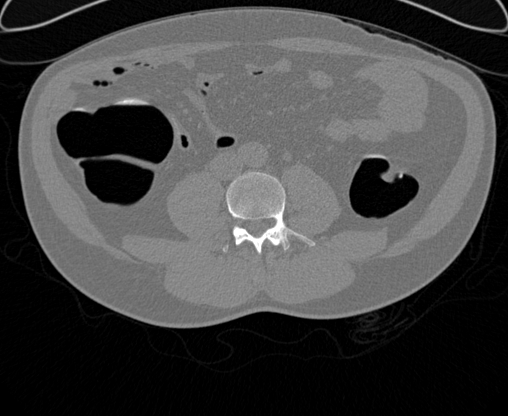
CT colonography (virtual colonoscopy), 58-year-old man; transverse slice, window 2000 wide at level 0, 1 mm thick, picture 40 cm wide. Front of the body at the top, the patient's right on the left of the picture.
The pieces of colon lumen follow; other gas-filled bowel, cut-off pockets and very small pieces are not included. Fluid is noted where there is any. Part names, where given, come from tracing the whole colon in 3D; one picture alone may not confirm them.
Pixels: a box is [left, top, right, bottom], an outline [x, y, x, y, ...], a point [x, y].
Position: prone (lying on the front), as the fluid layers on the anterior side.
Height: about 1 cm above the iliac crests. 3 separate pieces of colon lumen.
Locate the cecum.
On the patient's right, [57, 99, 172, 162], 4.4 cm wide, about 5% fluid, contrast-tagged, about 420 HU, up to 5 mm deep, fluid at [115, 99, 147, 105]; cecum near the ascending colon, on the patient's right, [80, 160, 152, 204], 3.2 cm wide.
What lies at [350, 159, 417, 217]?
Descending colon near the sigmoid colon, 3.1 cm wide, gas-filled; some tagged residue lies along the wall.
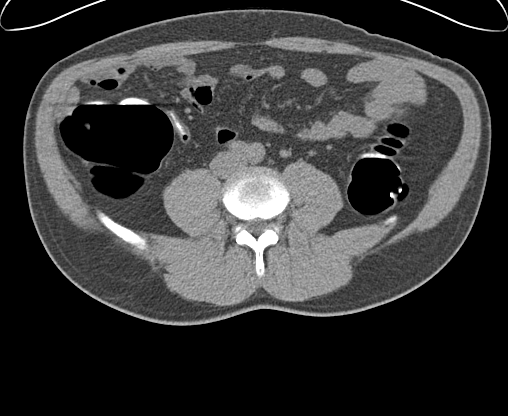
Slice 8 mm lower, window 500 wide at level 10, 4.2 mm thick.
Colon lumen: 4 pieces.
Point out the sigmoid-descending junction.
On the patient's left, [349, 159, 399, 212], 3.0 cm wide, gas, with bright residue at its wall; on the patient's left, [392, 126, 404, 134], 0.7 cm wide.
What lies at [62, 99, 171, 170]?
Cecum, 5.1 cm wide, 5% of it is fluid, tagged bright, near 500 HU, up to 5 mm deep, fluid at [118, 99, 147, 105] and [88, 101, 106, 105].
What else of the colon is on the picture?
Cecum near the ascending colon, on the patient's right, [94, 167, 139, 194], 1.8 cm wide.
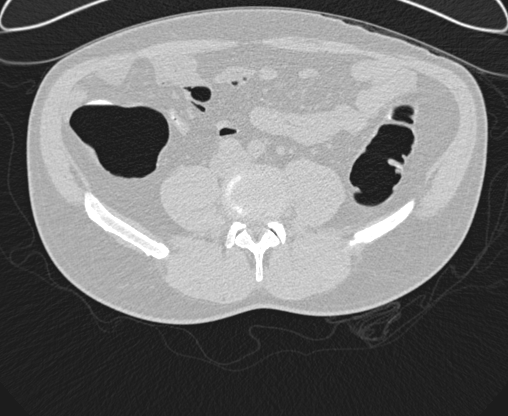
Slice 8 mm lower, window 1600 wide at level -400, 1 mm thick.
3 separate pieces of colon lumen.
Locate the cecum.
On the patient's right, [70, 100, 168, 177], 5.1 cm wide, under 5% fluid, tagged bright, near 400 HU, up to 5 mm deep, fluid at [86, 100, 113, 105].
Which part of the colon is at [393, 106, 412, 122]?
Sigmoid-descending junction, 1.1 cm wide.
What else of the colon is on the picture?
Sigmoid-descending junction, on the patient's left, outline [383, 125, 405, 127, 411, 131, 413, 138, 409, 152, 400, 155, 402, 162, 392, 157, 386, 159, 394, 167, 394, 173, 400, 176, 392, 185, 389, 195, 378, 203, 364, 204, 355, 198, 355, 194, 362, 192, 352, 183, 350, 174, 356, 160, 367, 150], 3.0 cm wide.